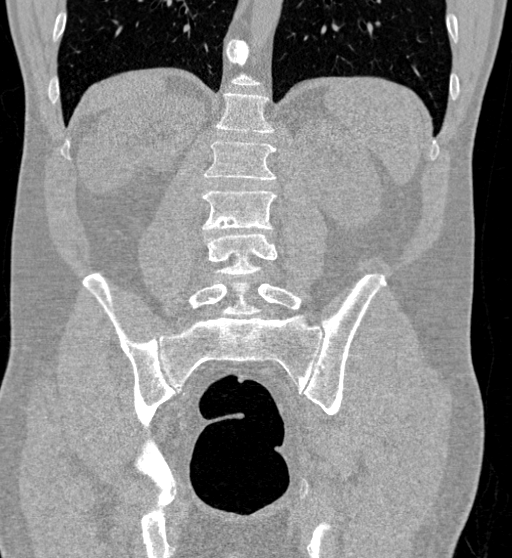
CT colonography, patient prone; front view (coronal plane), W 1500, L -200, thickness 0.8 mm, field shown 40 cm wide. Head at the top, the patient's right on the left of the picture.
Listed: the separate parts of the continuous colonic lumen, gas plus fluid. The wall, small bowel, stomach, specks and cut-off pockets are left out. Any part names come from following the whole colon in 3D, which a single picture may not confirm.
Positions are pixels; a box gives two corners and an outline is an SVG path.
Colon lumen: one piece.
1. Rectum near the sigmoid colon, near the midline: x1=190 y1=376 x2=288 y2=514; 6.7 cm wide; gas only.